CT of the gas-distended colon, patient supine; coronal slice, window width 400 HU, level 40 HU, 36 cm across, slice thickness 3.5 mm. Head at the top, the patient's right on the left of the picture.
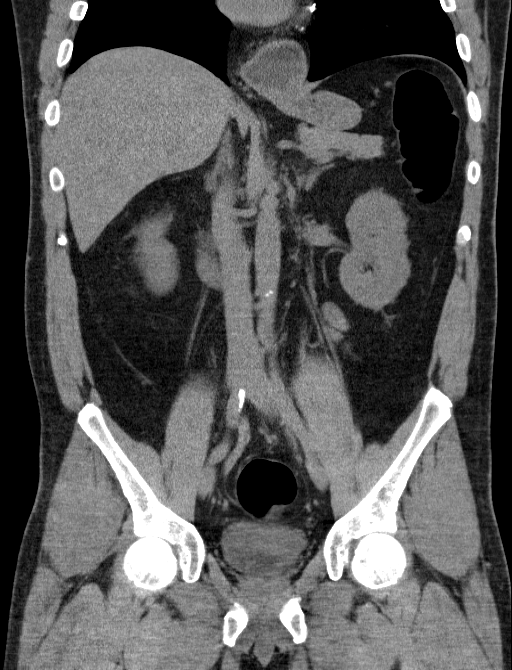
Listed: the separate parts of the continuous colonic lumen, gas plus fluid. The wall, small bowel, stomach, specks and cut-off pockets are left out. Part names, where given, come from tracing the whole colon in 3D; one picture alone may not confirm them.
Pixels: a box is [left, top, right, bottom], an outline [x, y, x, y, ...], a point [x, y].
The open lumen of the colon shows in 3 places.
1. Ascending colon, on the patient's right: [147, 265, 160, 277]; 0.7 cm wide; fluid-filled, almost no gas.
2. Rectosigmoid region, near the midline: [239, 460, 294, 509]; 3.0 cm wide; gas-filled, no fluid.
3. Descending colon running into the splenic flexure, on the patient's left: [395, 72, 455, 190]; 3.8 cm wide; gas only.